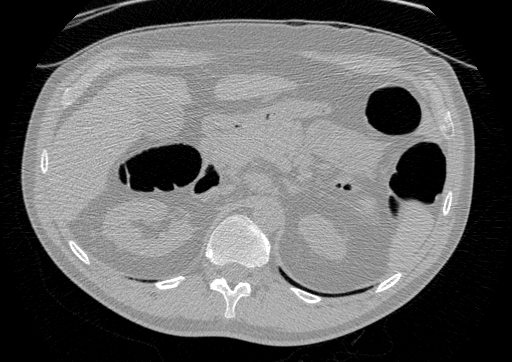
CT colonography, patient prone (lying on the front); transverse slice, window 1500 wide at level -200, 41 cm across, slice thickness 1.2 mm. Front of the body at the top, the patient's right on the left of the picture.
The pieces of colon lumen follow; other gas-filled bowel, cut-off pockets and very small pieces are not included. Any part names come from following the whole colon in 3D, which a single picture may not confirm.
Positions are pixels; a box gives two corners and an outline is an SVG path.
The slice lies about 15 cm above the iliac crests. 4 separate pieces of colon lumen.
1. Ascending colon near the hepatic flexure, on the patient's right: x1=120 y1=165 x2=125 y2=182; 0.4 cm wide; filled with gas.
2. Hepatic flexure, on the patient's right: x1=126 y1=144 x2=201 y2=191; 3.2 cm wide; gas only.
3. Transverse colon, on the patient's left: x1=366 y1=87 x2=420 y2=134; 3.7 cm wide; gas-filled, no fluid.
4. Descending colon, on the patient's left: x1=390 y1=142 x2=445 y2=202; 3.8 cm wide; no fluid.